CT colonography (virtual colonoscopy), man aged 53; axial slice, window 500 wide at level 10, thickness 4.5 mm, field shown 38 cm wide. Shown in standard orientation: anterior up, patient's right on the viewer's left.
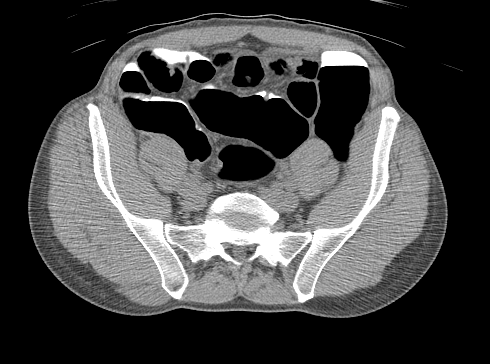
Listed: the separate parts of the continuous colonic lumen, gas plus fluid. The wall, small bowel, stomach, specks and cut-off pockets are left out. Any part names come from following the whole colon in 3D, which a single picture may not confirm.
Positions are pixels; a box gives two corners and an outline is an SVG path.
The fluid lies against the front wall of the bowel, so the patient is prone (lying on the front).
The slice lies about 6 cm below the iliac crests. Colon lumen: 3 pieces.
1. Colonic loop, across the midline: outline M209 88L238 99L260 92L275 95L306 122L307 134L286 155L279 156L251 138L213 130L193 106L199 95Z; 3.9 cm wide; under 5% fluid, contrast-tagged, about 540 HU, fluid at x1=256 y1=92 x2=277 y2=101.
2. Colonic loop, near the midline: x1=221 y1=147 x2=271 y2=178; 2.4 cm wide; gas-filled, no fluid.
3. Colonic loop, on the patient's left: x1=315 y1=51 x2=368 y2=157; 3.7 cm wide; fluid fills about 15%, contrast-tagged, about 930 HU, up to 14 mm deep, fluid at x1=322 y1=51 x2=366 y2=68.
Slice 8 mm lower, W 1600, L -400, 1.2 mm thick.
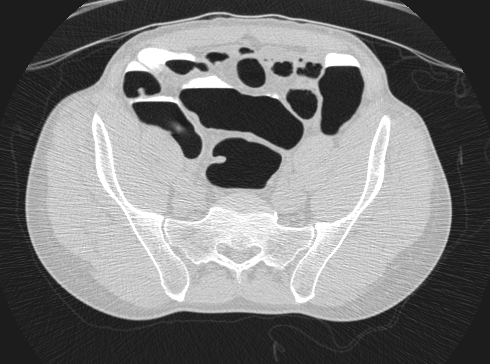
3 separate pieces of colon lumen.
1. Colonic loop, across the midline: outline M210 76L242 95H275L301 123L298 141L285 148L251 131L205 126L198 114L184 104L180 94L191 80Z; 3.5 cm wide; 10% of it is fluid, contrast-tagged, about 830 HU, up to 11 mm deep, fluid at x1=183 y1=76 x2=231 y2=89.
2. Colonic loop, near the midline: x1=206 y1=139 x2=280 y2=188; 3.5 cm wide; filled with gas.
3. Colonic loop, on the patient's left: x1=319 y1=53 x2=363 y2=133; 3.2 cm wide; 15% of it is fluid, tagged (940 HU), up to 13 mm deep, fluid at x1=326 y1=53 x2=359 y2=68.
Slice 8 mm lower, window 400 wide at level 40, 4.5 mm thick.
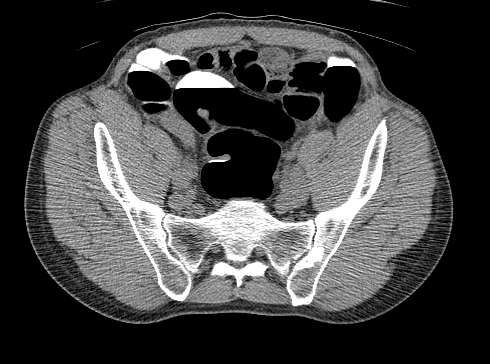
The open lumen of the colon shows in 3 places.
1. Colonic loop, near the midline: outline M192 72L221 77L247 97L269 104L288 119V128L279 137L255 126L222 121L210 105H200L193 110V115L204 126L203 130L197 128L174 101L178 84Z; 2.7 cm wide; about 20% fluid, tagged bright, near 830 HU, up to 14 mm deep, fluid at x1=177 y1=72 x2=233 y2=89.
2. Colonic loop, near the midline: x1=202 y1=131 x2=279 y2=196; 3.4 cm wide; no fluid.
3. Colonic loop, on the patient's left: x1=325 y1=59 x2=358 y2=117; 2.5 cm wide; fluid fills about 10%, tagged (900 HU), up to 9 mm deep, fluid at x1=329 y1=59 x2=355 y2=69.